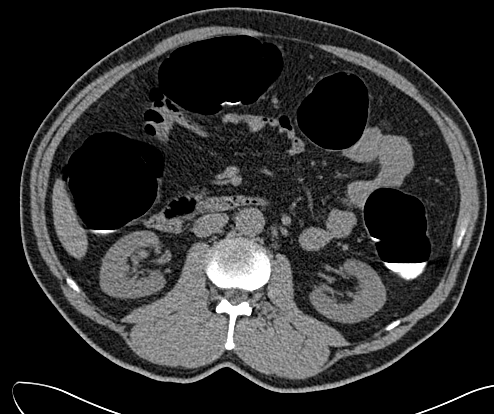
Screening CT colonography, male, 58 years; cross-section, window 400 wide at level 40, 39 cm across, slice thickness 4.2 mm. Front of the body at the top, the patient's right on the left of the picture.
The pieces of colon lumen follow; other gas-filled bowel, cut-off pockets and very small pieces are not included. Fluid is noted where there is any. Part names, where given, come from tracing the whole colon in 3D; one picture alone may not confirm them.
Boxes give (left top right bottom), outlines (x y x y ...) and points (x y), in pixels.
Position: supine (lying on the back), as the fluid layers on the back side.
Level: about 7 cm above the iliac crests. 5 separate pieces of colon lumen.
| Part | Side | Place | Width | Content |
| --- | --- | --- | --- | --- |
| ascending colon | on the patient's right | (69 134 155 233) | 5.7 cm | under 5% fluid, tagged (280 HU), up to 5 mm deep, fluid at (92 228 111 233) |
| ascending colon near the right colic (hepatic) flexure | on the patient's right | outline (141 146 150 149 157 155 160 165 159 171 157 173 146 159 140 147) | 0.9 cm | gas |
| transverse colon | across the midline | (160 36 279 113) | 4.4 cm | gas-filled; some tagged residue lies along the wall |
| transverse colon | on the patient's left | (298 75 366 148) | 4.8 cm | gas |
| descending colon | on the patient's left | (365 190 428 276) | 3.9 cm | about 10% fluid, tagged (610 HU), up to 13 mm deep, fluid at (385 260 424 276) |
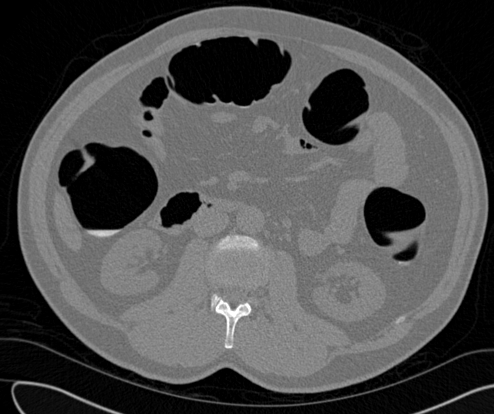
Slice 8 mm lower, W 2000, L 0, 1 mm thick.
Colon lumen: 5 pieces.
| Part | Side | Place | Width | Content |
| --- | --- | --- | --- | --- |
| ascending colon | on the patient's right | (59 143 157 236) | 5.3 cm | under 5% fluid, tagged (490 HU), up to 7 mm deep, fluid at (86 228 118 236) |
| transverse colon | across the midline | (169 37 290 105) | 4.9 cm | gas |
| transverse colon | on the patient's left | (303 69 368 144) | 3.8 cm | gas |
| descending colon | on the patient's left | outline (382 187 394 189 419 201 424 210 424 217 413 227 382 231 382 235 389 240 389 243 381 245 369 232 364 207 368 196) | 3.4 cm | gas |
| descending colon | on the patient's left | (395 248 415 259) | 0.7 cm | gas |
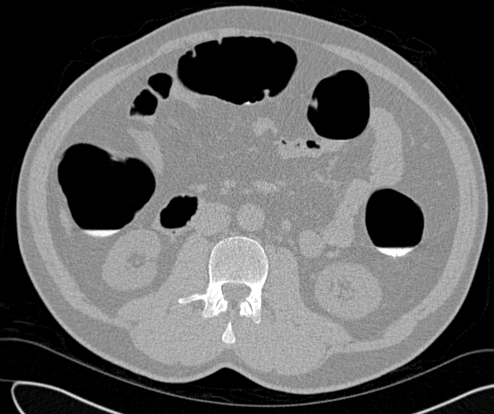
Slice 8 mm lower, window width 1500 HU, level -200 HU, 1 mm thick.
Colon lumen: 4 pieces.
| Part | Side | Place | Width | Content |
| --- | --- | --- | --- | --- |
| ascending colon | on the patient's right | (58 144 154 236) | 5.6 cm | under 5% fluid, tagged (490 HU), up to 6 mm deep, fluid at (84 229 118 236) |
| transverse colon | across the midline | (178 37 296 103) | 4.9 cm | gas |
| transverse colon | on the patient's left | (308 70 368 138) | 4.0 cm | gas |
| descending colon | on the patient's left | (366 189 422 255) | 4.4 cm | fluid fills about 10%, tagged (610 HU), up to 8 mm deep, fluid at (377 246 413 255) |